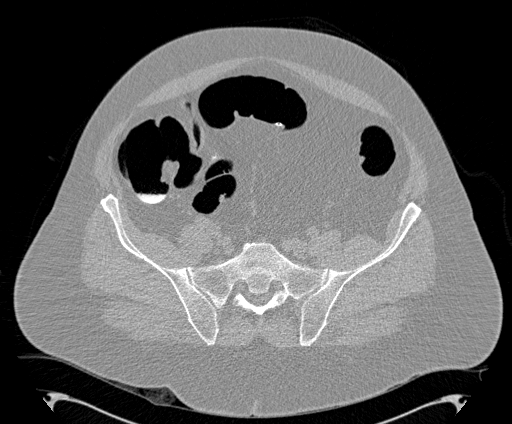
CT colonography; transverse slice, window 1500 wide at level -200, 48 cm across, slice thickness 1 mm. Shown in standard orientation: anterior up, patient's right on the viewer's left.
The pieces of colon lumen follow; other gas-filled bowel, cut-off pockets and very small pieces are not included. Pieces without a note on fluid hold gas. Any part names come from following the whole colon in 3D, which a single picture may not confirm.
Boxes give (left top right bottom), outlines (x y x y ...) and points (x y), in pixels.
Position: supine (face up), as the fluid layers on the posterior side.
Level: about 6 cm below the iliac crests. The open lumen of the colon shows in 3 places.
Cecum near the ascending colon, on the patient's right, at outline (166 117 182 127 188 140 188 152 201 161 189 183 178 187 174 179 180 163 166 156 159 177 159 181 167 185 165 195 157 202 146 202 137 196 124 160 120 169 119 150 131 130 148 120 153 120 158 128): 4.1 cm wide, fluid fills about 5%, tagged (570 HU), up to 11 mm deep, fluid at (137 191 165 202). Sigmoid colon, across the midline, at (199 76 306 128): 3.8 cm wide. Sigmoid colon near the descending colon, on the patient's left, at (360 126 394 175): 2.9 cm wide.
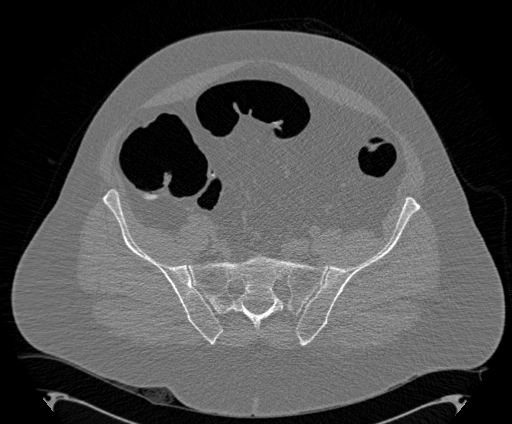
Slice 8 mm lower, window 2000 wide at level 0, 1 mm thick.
Colon lumen: 3 pieces.
Cecum near the ascending colon, on the patient's right, at (120 113 207 196): 4.9 cm wide. Sigmoid colon, across the midline, at (196 80 309 137): 3.6 cm wide. Sigmoid colon near the descending colon, on the patient's left, at (358 143 395 176): 2.3 cm wide.
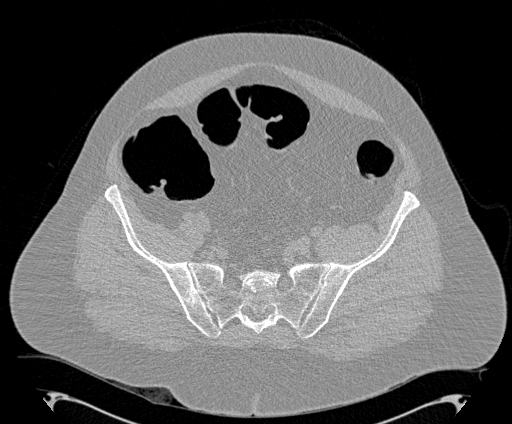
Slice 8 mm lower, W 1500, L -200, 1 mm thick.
The open lumen of the colon shows in 4 places.
Cecum near the ascending colon, on the patient's right, at (123 115 213 200): 5.4 cm wide. Sigmoid colon, on the patient's right, at (197 88 240 145): 3.5 cm wide. Sigmoid colon, near the midline, at outline (254 85 278 88 290 93 301 100 308 110 308 120 303 132 280 148 269 145 267 141 273 137 266 128 269 123 282 120 283 115 279 113 264 118 251 110 250 95 244 106 237 98 237 89): 2.8 cm wide. Sigmoid colon, on the patient's left, at (357 141 392 176): 3.0 cm wide.